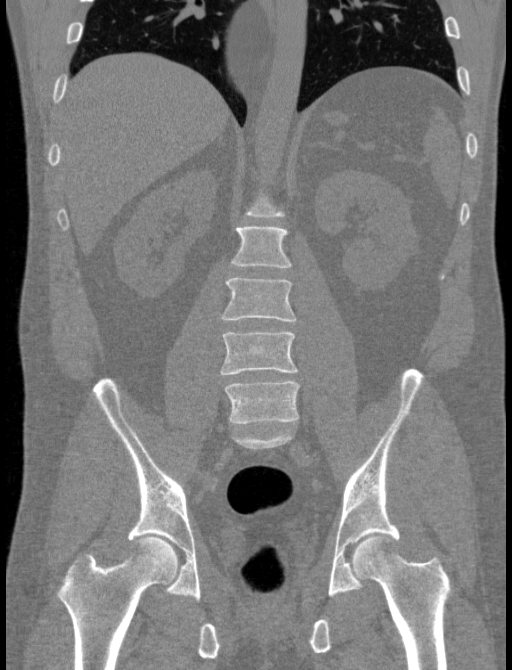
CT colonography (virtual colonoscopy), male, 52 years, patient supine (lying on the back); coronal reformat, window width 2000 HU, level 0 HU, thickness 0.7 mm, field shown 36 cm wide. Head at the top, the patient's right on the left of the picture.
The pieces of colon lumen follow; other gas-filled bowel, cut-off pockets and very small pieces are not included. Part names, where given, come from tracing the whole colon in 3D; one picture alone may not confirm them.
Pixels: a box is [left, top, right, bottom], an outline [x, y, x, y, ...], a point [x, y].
The open lumen of the colon shows in 2 places.
| Part | Side | Place | Width | Content |
| --- | --- | --- | --- | --- |
| upper rectum or lowest sigmoid colon | near the midline | [228, 466, 291, 513] | 2.9 cm | filled with gas |
| rectum | near the midline | [243, 548, 282, 590] | 2.2 cm | gas-filled, no fluid |